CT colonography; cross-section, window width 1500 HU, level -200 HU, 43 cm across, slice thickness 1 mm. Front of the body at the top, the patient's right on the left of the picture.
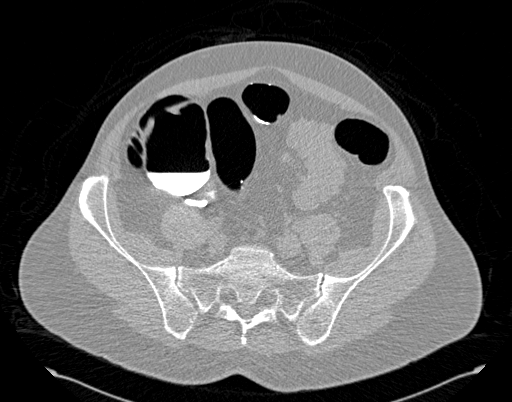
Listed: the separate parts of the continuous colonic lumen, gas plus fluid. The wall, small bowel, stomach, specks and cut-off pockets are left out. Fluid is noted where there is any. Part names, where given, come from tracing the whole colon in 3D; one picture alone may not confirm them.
In pixels: boxes by their left, top, right and bottom edges, outlines as x,y pairs in turn, points as (x, y).
The fluid lies against the posterior wall of the bowel, so the patient is supine.
The slice lies about 5 cm below the iliac crests. 5 separate pieces of colon lumen.
Upper cecum or lowest ascending colon, on the patient's right, at outline (134,138,137,140,141,147,141,151,137,152,141,160,141,164,139,166,136,166,131,163,128,156,128,148,130,146,136,152,138,151,132,140): 0.8 cm wide. Cecum, on the patient's right, at (l=140, t=95, r=209, b=195): 4.8 cm wide, 25% of it is fluid, contrast-tagged, about 1550 HU, up to 23 mm deep, fluid at (l=147, t=168, r=209, b=195). Sigmoid colon, near the midline, at (l=207, t=98, r=255, b=188): 3.5 cm wide. Sigmoid colon, near the midline, at (l=242, t=84, r=288, b=121): 2.7 cm wide, gas, with bright residue at its wall. Junction of the sigmoid and descending colon, on the patient's left, at (l=335, t=119, r=388, b=164): 2.8 cm wide.